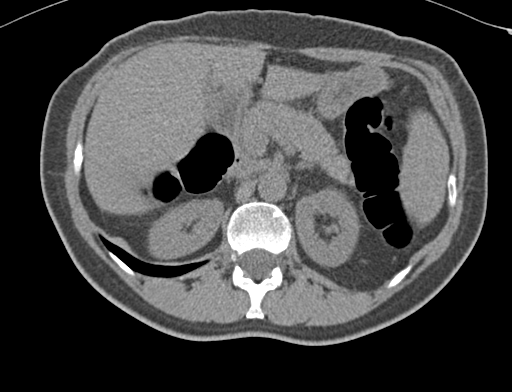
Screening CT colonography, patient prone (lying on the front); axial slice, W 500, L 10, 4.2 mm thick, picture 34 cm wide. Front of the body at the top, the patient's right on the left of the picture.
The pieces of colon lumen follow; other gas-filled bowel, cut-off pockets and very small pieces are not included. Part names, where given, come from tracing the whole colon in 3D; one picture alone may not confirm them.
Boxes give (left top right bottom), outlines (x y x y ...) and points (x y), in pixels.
The slice lies about 10 cm above the iliac crests. Colon lumen: 5 pieces.
| Part | Side | Place | Width | Content |
| --- | --- | --- | --- | --- |
| right colic (hepatic) flexure | on the patient's right | (159 176 178 198) | 1.0 cm | no fluid |
| right colic (hepatic) flexure | on the patient's right | (180 135 232 191) | 2.5 cm | no fluid |
| left colic (splenic) flexure running into the transverse colon | on the patient's left | outline (364 99 380 105 378 123 374 125 366 122 364 128 370 135 378 135 388 142 388 153 394 158 397 170 392 188 367 195 371 190 358 187 353 169 355 160 350 158 346 144 348 112) | 2.7 cm | gas-filled, no fluid |
| left colic (splenic) flexure | on the patient's left | (364 193 398 227) | 1.8 cm | filled with gas |
| left colic (splenic) flexure | on the patient's left | (385 226 408 244) | 1.2 cm | filled with gas |
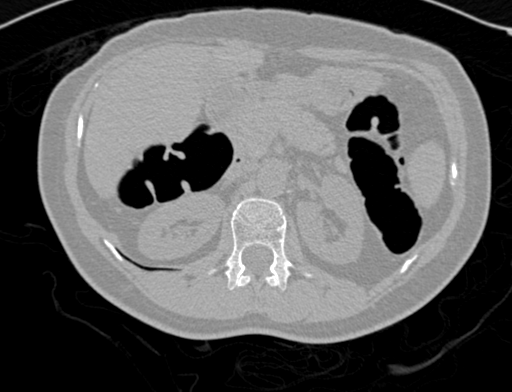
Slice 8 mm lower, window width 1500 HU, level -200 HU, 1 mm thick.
3 separate pieces of colon lumen.
| Part | Side | Place | Width | Content |
| --- | --- | --- | --- | --- |
| right colic (hepatic) flexure | on the patient's right | outline (203 125 207 135 223 134 232 149 230 162 214 183 192 190 189 182 181 179 183 192 159 201 154 184 147 178 143 183 152 197 151 203 134 207 121 199 122 179 144 160 147 150 163 146 164 161 170 154 184 160 185 153 172 146 182 143) | 2.9 cm | gas only |
| transverse colon near the left colic (splenic) flexure | on the patient's left | (346 96 398 133) | 1.3 cm | gas-filled, no fluid |
| left colic (splenic) flexure running into the transverse colon | on the patient's left | outline (353 137 378 145 391 158 398 180 393 188 411 200 420 218 415 241 402 252 394 252 387 246 382 231 367 211 366 197 351 169 353 159 348 152 349 140) | 2.8 cm | gas-filled, no fluid |
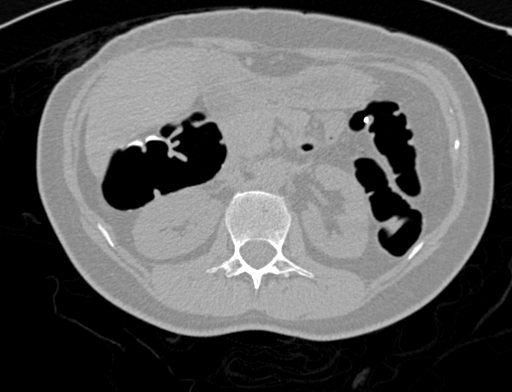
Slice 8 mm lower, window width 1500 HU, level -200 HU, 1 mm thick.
3 separate pieces of colon lumen.
| Part | Side | Place | Width | Content |
| --- | --- | --- | --- | --- |
| stretch from the transverse colon to the ascending colon | on the patient's right | outline (187 120 194 128 213 123 220 133 218 143 225 147 225 156 212 177 166 193 154 187 153 197 134 208 111 205 102 185 114 154 127 149 132 142 141 142 140 151 145 153 146 138 155 136 166 145 168 158 186 162 188 157 174 149 180 140 171 140 184 130 182 123) | 3.3 cm | a little fluid, contrast-tagged, about 680 HU, up to 5 mm deep, fluid at (145 136 160 143) and (127 142 142 147) |
| transverse colon | on the patient's left | outline (373 102 394 103 397 109 391 114 395 117 402 114 405 118 404 128 411 133 406 143 414 151 413 169 419 186 414 195 401 189 396 181 401 173 394 171 387 156 378 149 374 139 376 134 369 130 374 116 371 113 365 115 362 119 364 124 359 129 350 126 354 114 363 111) | 2.1 cm | gas-filled, no fluid |
| left colic (splenic) flexure | on the patient's left | outline (358 159 372 160 383 172 390 191 404 200 410 209 420 214 420 231 400 255 391 253 382 245 379 232 382 229 390 237 409 218 397 214 383 220 376 218 370 200 375 191 366 192 356 176 355 162) | 1.8 cm | filled with gas |